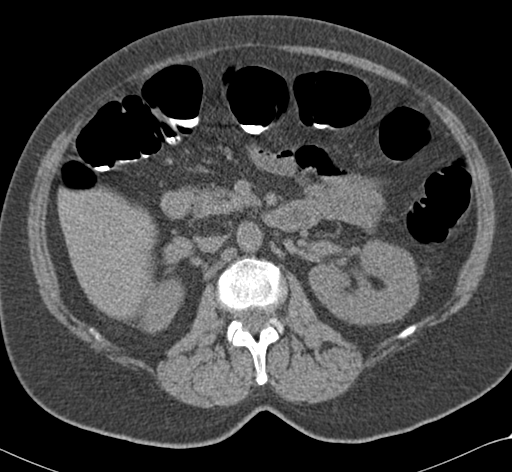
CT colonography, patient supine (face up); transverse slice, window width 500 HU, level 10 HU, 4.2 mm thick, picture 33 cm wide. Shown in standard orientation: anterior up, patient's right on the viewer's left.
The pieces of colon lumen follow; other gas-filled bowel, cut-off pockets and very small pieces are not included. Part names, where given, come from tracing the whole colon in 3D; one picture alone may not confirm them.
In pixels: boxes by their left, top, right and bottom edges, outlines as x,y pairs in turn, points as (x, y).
The slice lies about 7 cm above the top of the iliac crests. Colon lumen: 7 pieces.
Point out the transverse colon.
Near the midline, (l=232, t=68, r=283, b=124), 2.7 cm wide, gas, with bright residue at its wall; on the patient's left, (l=296, t=72, r=366, b=126), 3.2 cm wide, gas, with bright residue at its wall; on the patient's left, (l=380, t=109, r=425, b=158), 2.5 cm wide, gas-filled, no fluid.
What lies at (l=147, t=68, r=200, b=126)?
Hepatic flexure, 2.6 cm wide, 5% of it is fluid, tagged (1000 HU), up to 7 mm deep, fluid at (l=175, t=116, r=196, b=126).
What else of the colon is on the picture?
Ascending colon, on the patient's right, (l=64, t=163, r=92, b=184), 1.2 cm wide, filled with gas.
Hepatic flexure running into the ascending colon, on the patient's right, outline (129,97,138,98,141,107,148,109,155,120,162,138,153,128,151,134,159,147,147,153,138,147,138,155,133,158,121,158,110,151,111,165,107,161,93,166,78,149,79,137,110,103,119,105,121,115,127,114,124,100), 2.6 cm wide, gas-filled; some tagged residue lies along the wall.
Descending colon, on the patient's left, outline (454,167,464,171,469,177,467,203,454,221,445,228,446,234,441,239,420,238,411,229,409,221,410,217,415,218,415,204,425,209,428,204,422,200,429,198,427,181,433,175,444,177,444,170), 2.6 cm wide, gas-filled, no fluid.